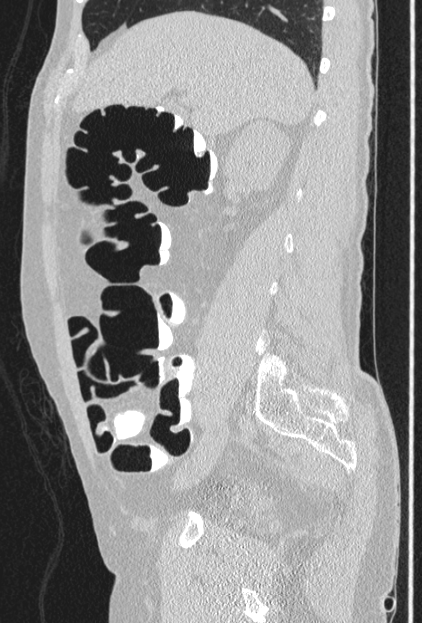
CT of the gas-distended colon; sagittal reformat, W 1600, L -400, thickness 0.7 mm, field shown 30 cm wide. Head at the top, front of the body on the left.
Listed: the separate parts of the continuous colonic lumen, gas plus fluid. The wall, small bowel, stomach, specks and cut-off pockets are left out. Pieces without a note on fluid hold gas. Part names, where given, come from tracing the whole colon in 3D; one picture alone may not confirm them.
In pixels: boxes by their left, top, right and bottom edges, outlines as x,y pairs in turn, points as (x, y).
Patient supine (lying on the back): fluid settles along the back wall.
The plane lies 5 cm right of the midline. 3 separate pieces of colon lumen.
Stretch from the transverse colon to the ascending colon at (l=67, t=105, r=216, b=206): 3.0 cm wide, fluid fills about 5%, tagged (1010 HU), up to 8 mm deep, fluid at (l=173, t=115, r=181, b=127), (l=192, t=131, r=205, b=153) and (l=206, t=148, r=216, b=190). Transverse colon at outline (128,202,139,202,147,209,135,212,135,219,150,213,156,218,149,223,151,227,160,222,167,228,170,238,168,257,163,264,142,265,135,281,111,281,88,264,86,253,103,241,111,243,115,251,130,245,128,240,109,236,105,230,118,222,109,221,107,211): 2.7 cm wide, 10% of it is fluid, tagged (1240 HU), up to 9 mm deep, fluid at (l=158, t=223, r=170, b=264). Cecum at outline (111,286,141,288,150,296,155,315,170,330,172,340,165,348,143,347,135,353,151,356,150,363,162,358,162,380,154,386,140,380,141,371,130,376,118,373,117,379,111,380,110,365,103,354,105,379,91,372,91,358,106,344,100,317,115,317,121,312,103,307,101,296): 3.1 cm wide, fluid fills about 10%, tagged (1210 HU), up to 12 mm deep, fluid at (l=156, t=316, r=172, b=348) and (l=158, t=358, r=163, b=381).